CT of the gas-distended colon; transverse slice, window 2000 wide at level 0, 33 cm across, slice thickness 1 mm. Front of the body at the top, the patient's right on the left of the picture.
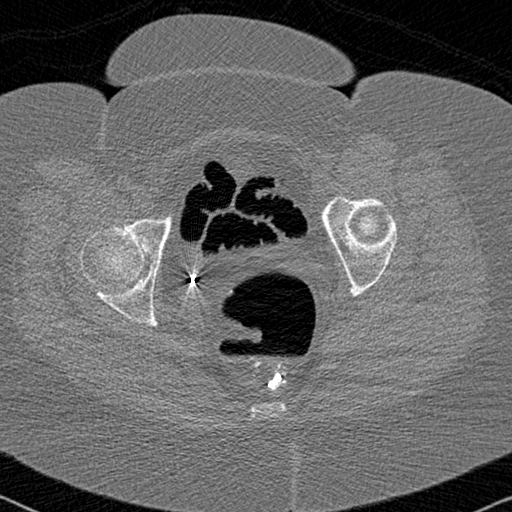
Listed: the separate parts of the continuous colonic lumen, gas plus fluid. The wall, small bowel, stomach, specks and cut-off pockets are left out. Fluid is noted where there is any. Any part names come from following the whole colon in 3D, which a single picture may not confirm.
In pixels: boxes by their left, top, right and bottom edges, outlines as x,y pairs in turn, points as (x, y).
Position: supine, as the fluid layers on the posterior side.
Level: about 11 cm below the iliac crests. One piece of colon lumen.
1. Colonic loop, near the midline: (l=220, t=274, r=314, b=389); 3.9 cm wide; fluid fills about 30%, up to 25 mm deep, fluid at (l=220, t=350, r=303, b=389).
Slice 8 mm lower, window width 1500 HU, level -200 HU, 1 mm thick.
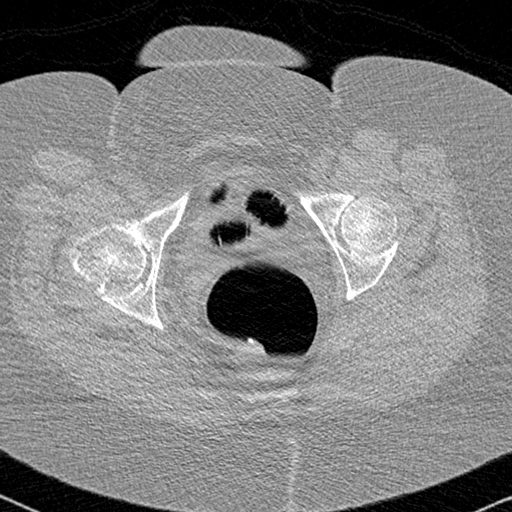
The open lumen of the colon shows in one place.
1. Rectum, across the midline: outline (247,267,258,272,261,270,256,268,266,267,268,271,274,269,297,277,314,303,316,325,312,340,305,355,297,359,296,368,280,380,241,361,244,352,267,356,261,342,245,334,238,337,238,333,228,330,225,332,229,335,226,334,208,316,207,303,220,278,236,270,255,273); 4.5 cm wide; gas, with bright residue at its wall.
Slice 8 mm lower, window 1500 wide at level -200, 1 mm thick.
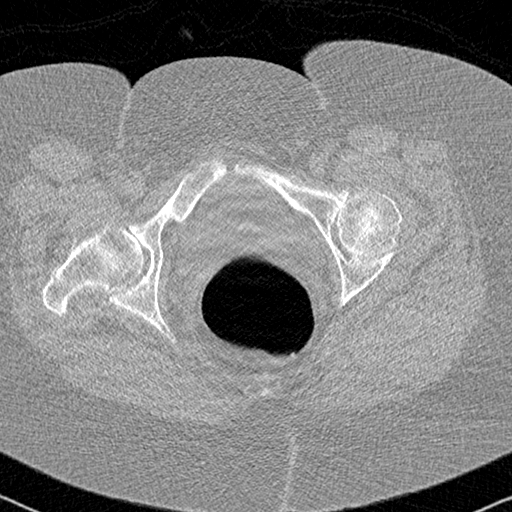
The open lumen of the colon shows in one place.
1. Rectum, across the midline: (l=202, t=260, r=313, b=353); 5.1 cm wide.